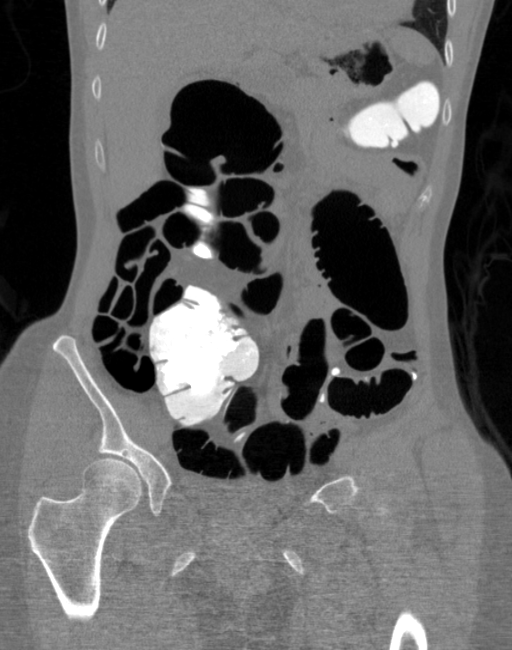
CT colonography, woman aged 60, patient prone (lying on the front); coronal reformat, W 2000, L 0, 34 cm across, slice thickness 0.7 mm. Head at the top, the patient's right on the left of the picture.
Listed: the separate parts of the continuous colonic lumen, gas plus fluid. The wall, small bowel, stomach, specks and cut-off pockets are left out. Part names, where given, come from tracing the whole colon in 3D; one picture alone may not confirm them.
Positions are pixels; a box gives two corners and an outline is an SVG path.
Colon lumen: 9 pieces.
1. Colon, on the patient's right: outline M187 286L203 288L220 300L219 310L235 322L233 329L245 330L256 346L258 358L252 374L229 381L233 386L221 411L191 425H183L171 416L166 395L159 386L160 375L151 345L155 318L180 304Z; 5.7 cm wide; fluid-filled, almost no gas, tagged bright, near 1250 HU.
2. Colon, on the patient's right: x1=162 y1=80 x2=281 y2=185; 5.0 cm wide; gas-filled, no fluid.
3. Colon, on the patient's right: outline M190 188L202 189L206 193L209 204L205 208L213 215L215 219L212 224L200 223L198 219L184 210V206L190 202Z; 1.2 cm wide; filled with fluid, contrast-tagged, about 980 HU.
4. Colon, on the patient's right: x1=192 y1=242 x2=212 y2=258; 1.0 cm wide; fluid-filled, almost no gas, contrast-tagged, about 1590 HU.
5. Colon, near the midline: x1=224 y1=388 x2=254 y2=430; 1.8 cm wide; a trace of fluid.
6. Colon, near the midline: x1=243 y1=423 x2=304 y2=479; 3.1 cm wide; gas-filled, no fluid.
7. Colon, on the patient's left: x1=312 y1=192 x2=406 y2=329; 4.7 cm wide; filled with gas.
8. Colon, on the patient's left: x1=329 y1=370 x2=410 y2=417; 2.1 cm wide; gas-filled; some tagged residue lies along the wall.
9. Colon, on the patient's left: outline M421 81L431 83L439 99L438 113L429 126L422 127L418 132L409 129L396 146L360 145L345 132L348 122L359 111L375 103L393 102Z; 3.0 cm wide; fluid-filled, almost no gas, contrast-tagged, about 910 HU.